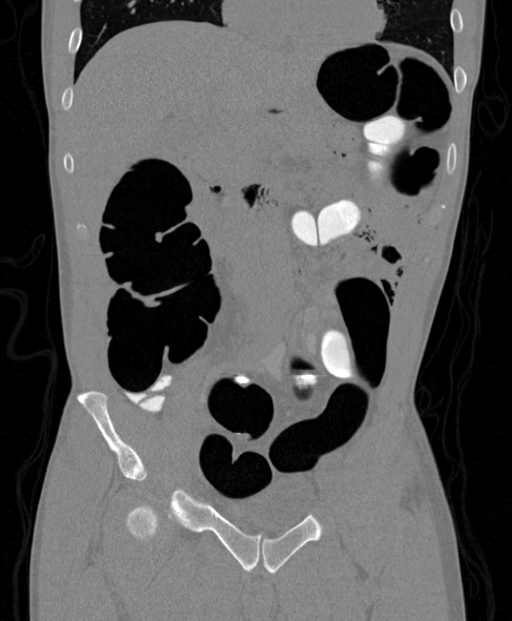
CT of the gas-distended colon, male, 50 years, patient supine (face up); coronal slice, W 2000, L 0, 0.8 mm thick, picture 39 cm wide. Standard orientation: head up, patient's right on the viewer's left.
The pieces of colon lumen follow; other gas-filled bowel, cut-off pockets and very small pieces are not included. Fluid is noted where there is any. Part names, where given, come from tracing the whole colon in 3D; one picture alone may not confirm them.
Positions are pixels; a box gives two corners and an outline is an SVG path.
12 separate pieces of colon lumen.
1. Ascending colon near the cecum, on the patient's right: x1=100 y1=160 x2=220 y2=391; 5.1 cm wide; gas-filled; some tagged residue lies along the wall.
2. Sigmoid colon, near the midline: x1=200 y1=435 x2=271 y2=497; 2.9 cm wide.
3. Sigmoid colon, near the midline: x1=209 y1=378 x2=272 y2=437; 3.4 cm wide; gas, with bright residue at its wall.
4. Sigmoid colon, on the patient's left: outline M346 384L360 389L366 396V408L355 431L341 445L319 454L309 469H277L269 455L277 437L297 422L318 417L335 390Z; 3.3 cm wide.
5. Transverse colon, on the patient's left: x1=292 y1=201 x2=360 y2=244; 2.4 cm wide; fluid-filled, almost no gas, contrast-tagged, about 860 HU.
6. Sigmoid colon, on the patient's left: x1=292 y1=360 x2=310 y2=368; 0.6 cm wide.
7. Transverse colon, on the patient's left: x1=317 y1=44 x2=397 y2=120; 4.4 cm wide.
8. Sigmoid colon, on the patient's left: x1=321 y1=331 x2=351 y2=377; 2.0 cm wide; fluid-filled, almost no gas, contrast-tagged, about 860 HU.
9. Sigmoid colon near the descending colon, on the patient's left: x1=336 y1=278 x2=388 y2=386; 3.4 cm wide.
10. Transverse colon, on the patient's left: x1=364 y1=116 x2=404 y2=155; 2.1 cm wide; fluid-filled, almost no gas, tagged (830 HU).
11. Descending colon, on the patient's left: x1=393 y1=147 x2=438 y2=194; 2.5 cm wide.
12. Descending colon running into the left colic (splenic) flexure, on the patient's left: x1=397 y1=59 x2=450 y2=130; 3.5 cm wide.